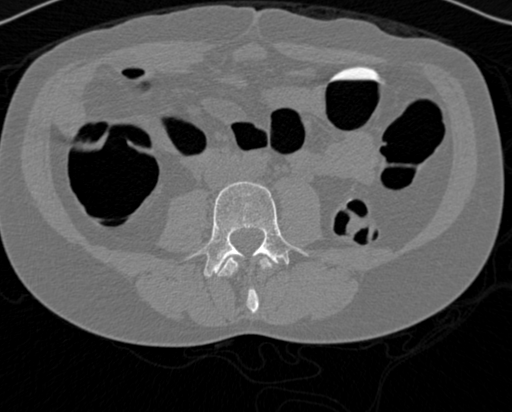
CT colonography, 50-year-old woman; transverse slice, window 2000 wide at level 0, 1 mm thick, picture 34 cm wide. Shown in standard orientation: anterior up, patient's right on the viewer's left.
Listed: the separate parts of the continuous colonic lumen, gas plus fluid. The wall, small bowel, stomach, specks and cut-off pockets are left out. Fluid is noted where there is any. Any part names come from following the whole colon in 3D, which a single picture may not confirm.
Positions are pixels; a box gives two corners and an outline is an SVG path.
Position: prone (lying on the front), as the fluid layers on the anterior side.
Level: about 3 cm above the top of the iliac crests. Colon lumen: 8 pieces.
Ascending colon near the cecum, on the patient's right, at outline M113 126H132L148 136L149 146L127 137L125 142L139 154L152 157L158 172L153 188L139 205L121 217V223L107 225L103 222L114 219L89 214L78 198L71 185L68 164L71 150L99 151Z: 4.6 cm wide. Upper cecum or lowest ascending colon, on the patient's right, at x1=78 y1=122 x2=106 y2=140: 0.9 cm wide. Transverse colon, on the patient's left, at x1=326 y1=67 x2=381 y2=129: 3.4 cm wide, fluid fills about 20%, tagged bright, near 890 HU, up to 11 mm deep, fluid at x1=331 y1=67 x2=381 y2=83. Descending colon, on the patient's left, at x1=334 y1=212 x2=348 y2=234: 0.8 cm wide. Descending colon, on the patient's left, at x1=348 y1=200 x2=366 y2=215: 0.8 cm wide. Descending colon, on the patient's left, at x1=354 y1=229 x2=367 y2=243: 0.7 cm wide. Transverse colon, on the patient's left, at x1=380 y1=100 x2=444 y2=163: 3.1 cm wide. Transverse colon, on the patient's left, at x1=381 y1=167 x2=414 y2=188: 1.4 cm wide.